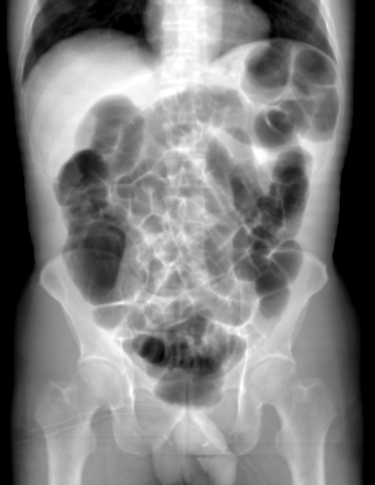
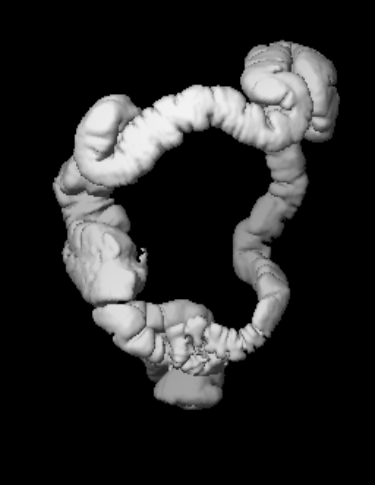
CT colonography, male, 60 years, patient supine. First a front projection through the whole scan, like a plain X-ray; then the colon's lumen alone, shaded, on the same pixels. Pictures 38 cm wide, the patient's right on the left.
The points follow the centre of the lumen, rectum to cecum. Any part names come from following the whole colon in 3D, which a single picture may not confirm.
Pixels: a box is [left, top, right, bottom], an outline [x, y, x, y, ...], a point [x, y].
Rectum: [196, 399], [201, 370], [171, 360], [162, 359].
Rectosigmoid region: [162, 359], [174, 336], [197, 322].
Sigmoid colon: [197, 322], [169, 319], [135, 317], [111, 316], [131, 337], [151, 351], [148, 349], [184, 360], [219, 348], [212, 363], [180, 356], [191, 329], [229, 343], [261, 329], [275, 302], [273, 298].
Junction of the sigmoid and descending colon: [273, 298], [270, 278], [249, 263], [247, 246].
Descending colon: [247, 246], [270, 215], [293, 185], [279, 151], [267, 124], [297, 115], [325, 118], [313, 90].
Splenic flexure: [313, 90], [322, 71], [300, 68], [291, 67].
Transverse colon: [291, 67], [263, 59], [270, 71], [266, 88], [296, 106], [278, 137], [245, 124], [212, 105], [177, 116], [146, 142], [121, 169], [92, 158], [92, 148].
Right colic (hepatic) flexure: [92, 148], [108, 115], [122, 126], [121, 134].
Ascending colon: [121, 134], [103, 165], [76, 177], [72, 182], [90, 215], [102, 231].
Upper cecum or lowest ascending colon: [102, 231], [95, 255].
Cecum: [95, 255], [107, 268].
Centerline length 203 cm. Gas 2,060 mL, fluid 70 mL. The lumen is widest in the cecum (5.2 cm). The splenic flexure is 17 cm and the hepatic flexure 13 cm above the iliac crests.